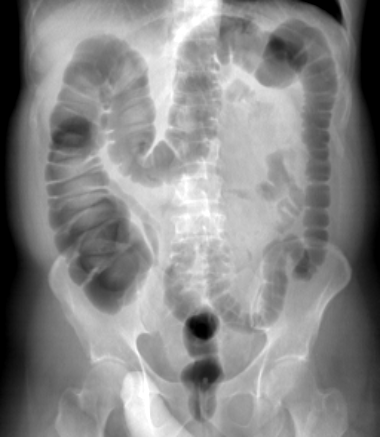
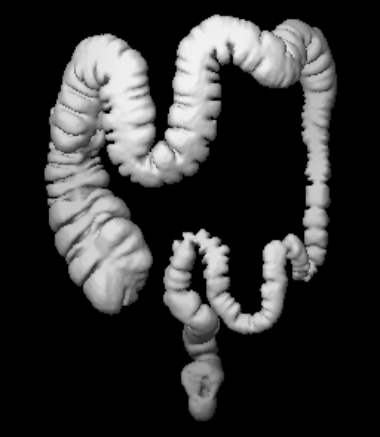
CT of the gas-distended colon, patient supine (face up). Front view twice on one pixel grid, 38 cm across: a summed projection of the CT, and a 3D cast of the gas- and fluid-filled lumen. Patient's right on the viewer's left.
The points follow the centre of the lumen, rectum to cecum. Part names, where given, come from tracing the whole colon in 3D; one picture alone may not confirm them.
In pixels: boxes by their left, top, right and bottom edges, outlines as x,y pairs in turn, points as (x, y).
Rectum: (200, 410) -> (208, 380) -> (200, 345) -> (205, 331).
Rectosigmoid region: (205, 331) -> (205, 325) -> (191, 317).
Sigmoid colon: (191, 317) -> (174, 284) -> (187, 250) -> (214, 252) -> (220, 287) -> (234, 319) -> (270, 319) -> (274, 281) -> (283, 248).
Sigmoid-descending junction: (283, 248) -> (299, 266) -> (316, 255) -> (320, 237).
Descending colon: (320, 237) -> (316, 202) -> (316, 164) -> (321, 129) -> (320, 90) -> (310, 55).
Left colic (splenic) flexure: (310, 55) -> (287, 41) -> (282, 63).
Transverse colon: (282, 63) -> (265, 63) -> (237, 36) -> (202, 47) -> (195, 86) -> (190, 126) -> (180, 161) -> (143, 169) -> (130, 135) -> (130, 95) -> (130, 86).
Right colic (hepatic) flexure: (130, 86) -> (106, 59) -> (85, 84).
Ascending colon: (85, 84) -> (77, 121) -> (69, 144) -> (65, 180) -> (82, 212).
Cecum-ascending junction: (82, 212) -> (100, 246).
Cecum: (100, 246) -> (112, 281) -> (107, 288).
The colon measures 157 cm along its middle. It holds 1,720 mL of gas and 110 mL of fluid. The largest share of the fluid, 60 mL, is in the ascending colon. Widest in the cecum, 4.2 cm. Above the top of the iliac crests, the splenic flexure rises 20 cm and the hepatic flexure 17 cm.